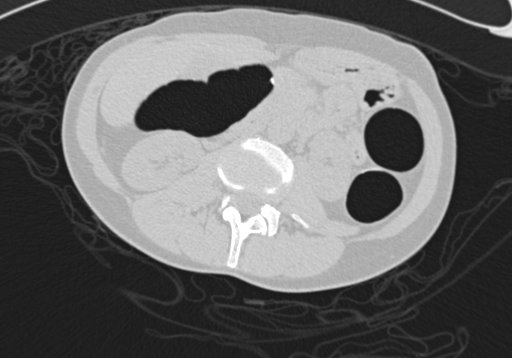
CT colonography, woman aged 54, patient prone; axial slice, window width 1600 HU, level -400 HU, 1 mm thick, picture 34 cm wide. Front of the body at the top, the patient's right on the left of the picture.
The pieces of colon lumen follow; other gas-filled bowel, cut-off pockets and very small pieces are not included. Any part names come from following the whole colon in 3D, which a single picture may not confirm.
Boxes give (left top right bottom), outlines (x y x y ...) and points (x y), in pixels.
Height: about 6 cm above the iliac crests. The open lumen of the colon shows in 3 places.
| Part | Side | Place | Width | Content |
| --- | --- | --- | --- | --- |
| transverse colon running into the right colic (hepatic) flexure | on the patient's right | outline (254 65 264 66 270 72 268 81 272 87 222 131 197 136 184 129 146 130 137 125 139 108 159 88 174 81 206 84 217 72) | 3.4 cm | filled with gas |
| descending colon | on the patient's left | (347 172 401 222) | 3.1 cm | filled with gas |
| transverse colon | on the patient's left | (365 109 422 171) | 3.7 cm | gas-filled, no fluid |